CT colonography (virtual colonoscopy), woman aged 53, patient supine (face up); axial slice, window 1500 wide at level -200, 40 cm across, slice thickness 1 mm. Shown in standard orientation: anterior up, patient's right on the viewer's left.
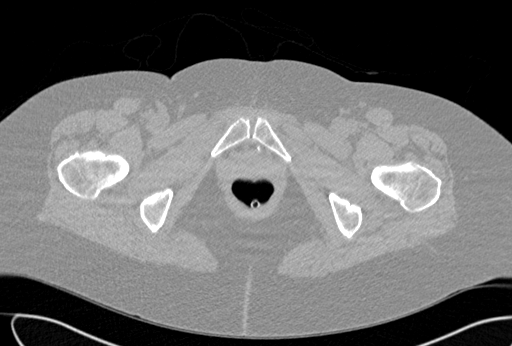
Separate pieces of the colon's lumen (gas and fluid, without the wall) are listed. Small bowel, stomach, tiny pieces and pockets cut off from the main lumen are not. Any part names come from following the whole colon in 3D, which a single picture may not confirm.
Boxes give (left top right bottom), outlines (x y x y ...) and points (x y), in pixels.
Level: about 17 cm below the iliac crests. One piece of colon lumen.
Rectum, near the midline, at (232 181 272 205): 1.5 cm wide, no fluid.